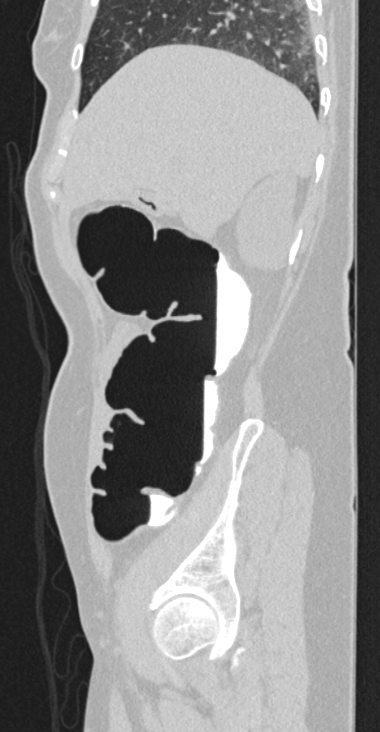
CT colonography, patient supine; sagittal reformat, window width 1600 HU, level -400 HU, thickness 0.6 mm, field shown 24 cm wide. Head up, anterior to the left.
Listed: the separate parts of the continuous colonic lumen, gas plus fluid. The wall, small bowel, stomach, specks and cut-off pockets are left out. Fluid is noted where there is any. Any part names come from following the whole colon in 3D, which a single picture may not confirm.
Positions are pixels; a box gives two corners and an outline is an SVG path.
The plane lies 8 cm right of the midline. The open lumen of the colon shows in one place.
Stretch from the right colic (hepatic) flexure to the cecum at outline M114 206L143 215L154 242L159 230L173 229L214 248L217 261L221 253L250 297L239 350L220 374L203 376L216 385L217 406L209 456L193 462L199 478L175 496L144 485L140 494L173 500V515L164 524L142 522L121 538L107 539L96 529L92 511L94 495L107 493L91 478L96 467L107 469L104 449L114 448L104 434L114 432L111 422L123 413L145 424L130 407L114 409L107 401L114 367L134 339L146 335L154 343L152 329L161 322L203 319L199 313L172 315L177 300L155 319L146 309L130 314L108 304L97 284L106 269L87 272L78 234L86 216Z: 5.1 cm wide, about 15% fluid, tagged bright, near 960 HU, up to 24 mm deep, fluid at x1=212 y1=253 x2=250 y2=375, x1=200 y1=379 x2=217 y2=462, x1=191 y1=465 x2=200 y2=480 and x1=146 y1=495 x2=175 y2=525.